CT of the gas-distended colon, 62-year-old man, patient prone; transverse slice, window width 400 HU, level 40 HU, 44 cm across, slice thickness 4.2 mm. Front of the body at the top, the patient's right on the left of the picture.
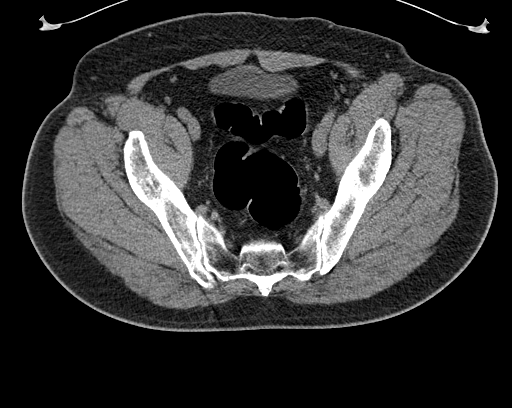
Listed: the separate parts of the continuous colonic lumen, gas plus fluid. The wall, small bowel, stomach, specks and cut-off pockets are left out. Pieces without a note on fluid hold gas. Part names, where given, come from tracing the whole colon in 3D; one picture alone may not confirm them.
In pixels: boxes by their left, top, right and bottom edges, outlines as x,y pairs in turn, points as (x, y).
Level: about 10 cm below the top of the iliac crests. Colon lumen: 2 pieces.
1. Loop of colon, near the midline: (l=214, t=144, r=298, b=225); 4.1 cm wide.
2. Loop of colon, near the midline: outline (292,101,300,103,304,113,303,129,292,136,271,132,260,140,253,140,239,132,233,132,232,124,227,127,219,125,216,115,220,107,224,105,240,105,248,109,250,116,253,119,256,117,259,127,263,128,265,114,275,112,280,116); 2.2 cm wide.